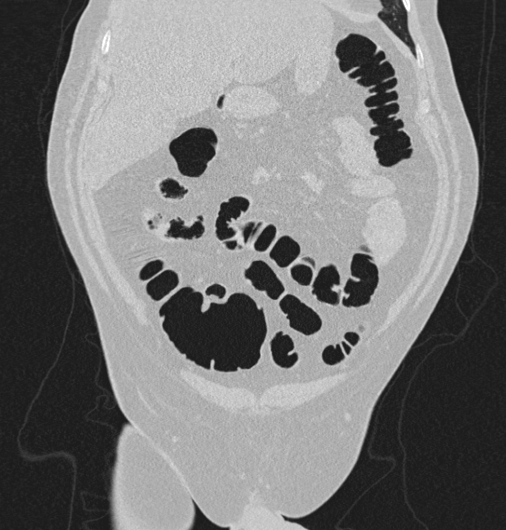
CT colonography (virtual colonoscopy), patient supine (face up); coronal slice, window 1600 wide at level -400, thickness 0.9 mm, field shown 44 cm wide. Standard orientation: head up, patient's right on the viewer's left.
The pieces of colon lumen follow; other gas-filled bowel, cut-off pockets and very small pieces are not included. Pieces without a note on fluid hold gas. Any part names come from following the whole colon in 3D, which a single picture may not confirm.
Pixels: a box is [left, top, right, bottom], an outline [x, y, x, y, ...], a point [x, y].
10 separate pieces of colon lumen.
Ascending colon, on the patient's right, at outline [157, 260, 161, 262, 161, 268, 149, 278, 141, 278, 140, 274, 144, 266, 150, 262]: 1.1 cm wide. Ascending colon near the cecum, on the patient's right, at outline [166, 270, 169, 270, 176, 275, 177, 283, 172, 289, 159, 299, 154, 299, 147, 291, 147, 284, 152, 279, 154, 279]: 1.7 cm wide. Cecum, on the patient's right, at [160, 287, 266, 371]: 5.3 cm wide. Transverse colon near the hepatic flexure, on the patient's right, at [170, 128, 216, 176]: 3.1 cm wide. Sigmoid colon, near the midline, at outline [256, 261, 261, 261, 267, 265, 280, 282, 283, 290, 276, 298, 272, 298, 268, 295, 266, 290, 256, 288, 252, 280, 246, 277, 246, 270, 253, 262]: 2.0 cm wide. Sigmoid colon, on the patient's left, at [271, 332, 296, 367]: 1.7 cm wide. Sigmoid colon, on the patient's left, at outline [288, 294, 294, 296, 300, 303, 310, 308, 318, 316, 320, 319, 320, 326, 316, 331, 306, 334, 290, 325, 290, 319, 287, 318, 288, 313, 284, 312, 280, 305, 281, 300]: 2.2 cm wide. Sigmoid colon, on the patient's left, at [323, 345, 343, 364]: 1.3 cm wide. Descending colon running into the splenic flexure, on the patient's left, at outline [350, 34, 371, 41, 375, 46, 374, 55, 383, 52, 384, 58, 378, 64, 387, 61, 393, 74, 381, 82, 396, 80, 384, 91, 394, 91, 396, 99, 383, 104, 397, 104, 397, 111, 386, 116, 402, 122, 402, 127, 396, 130, 408, 137, 410, 144, 406, 148, 411, 151, 409, 156, 388, 166, 379, 162, 374, 147, 380, 137, 370, 130, 378, 124, 369, 112, 378, 106, 365, 103, 377, 94, 377, 91, 370, 91, 376, 85, 365, 86, 358, 82, 361, 75, 350, 76, 359, 65, 344, 72, 340, 67, 336, 50]: 2.7 cm wide. Sigmoid colon, on the patient's left, at [345, 333, 358, 345]: 0.8 cm wide.